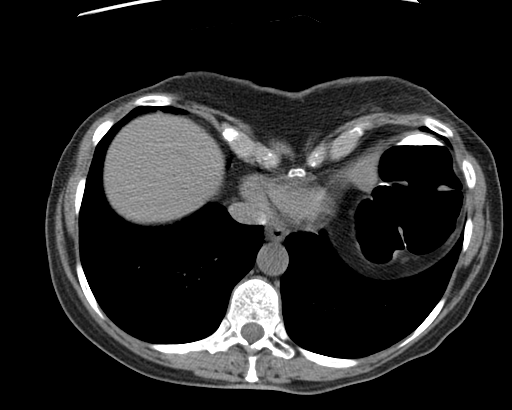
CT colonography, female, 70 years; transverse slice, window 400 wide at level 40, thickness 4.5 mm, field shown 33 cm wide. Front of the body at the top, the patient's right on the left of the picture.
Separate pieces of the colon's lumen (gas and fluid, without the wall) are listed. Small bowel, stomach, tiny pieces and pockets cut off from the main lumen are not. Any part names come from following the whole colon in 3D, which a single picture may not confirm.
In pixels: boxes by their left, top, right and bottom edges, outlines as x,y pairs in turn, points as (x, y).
Patient prone (lying on the front): fluid settles along the front wall.
Level: about 18 cm above the top of the iliac crests. Colon lumen: one piece.
1. Loop of colon, on the patient's left: (l=358, t=135, r=461, b=260); 3.4 cm wide; about 5% fluid, contrast-tagged, about 1560 HU, up to 9 mm deep, fluid at (l=395, t=135, r=442, b=148).